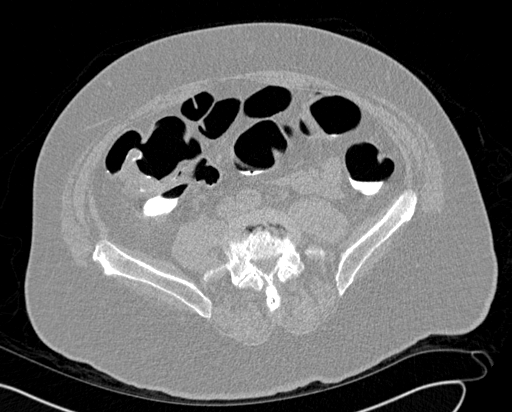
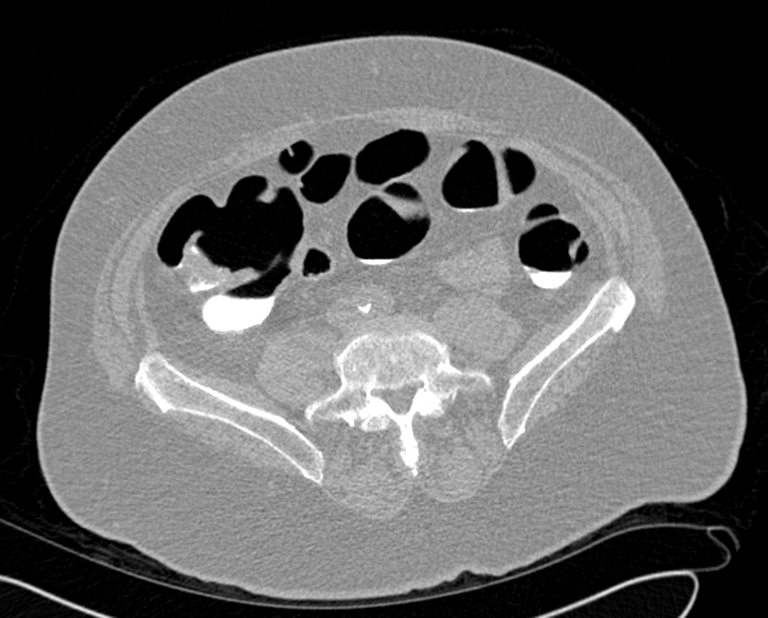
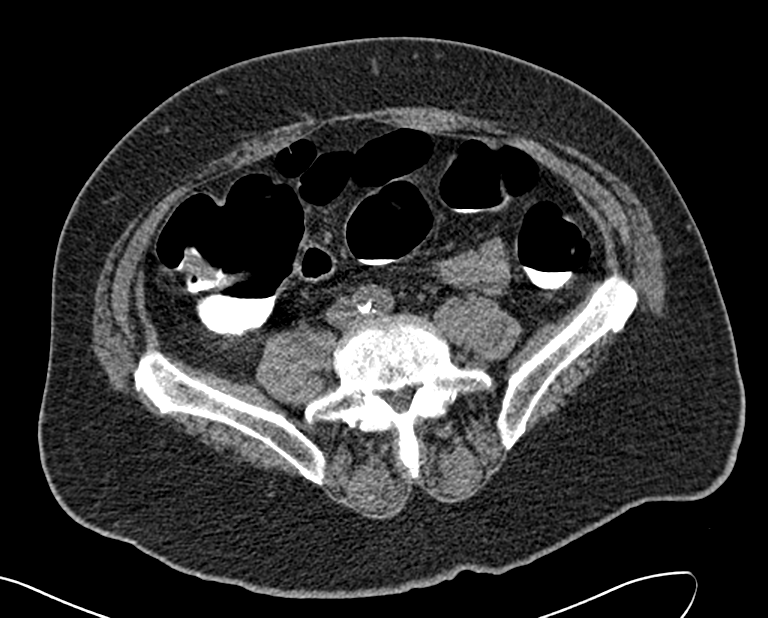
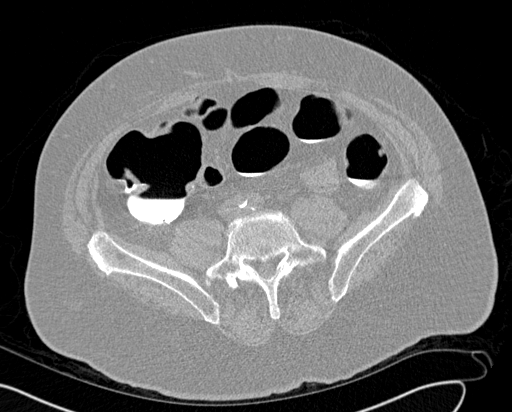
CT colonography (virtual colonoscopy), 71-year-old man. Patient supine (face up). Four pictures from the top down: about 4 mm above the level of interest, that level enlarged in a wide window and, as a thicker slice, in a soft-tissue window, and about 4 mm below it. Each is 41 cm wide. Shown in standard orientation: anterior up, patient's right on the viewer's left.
Level: about 2 cm below the top of the iliac crests.
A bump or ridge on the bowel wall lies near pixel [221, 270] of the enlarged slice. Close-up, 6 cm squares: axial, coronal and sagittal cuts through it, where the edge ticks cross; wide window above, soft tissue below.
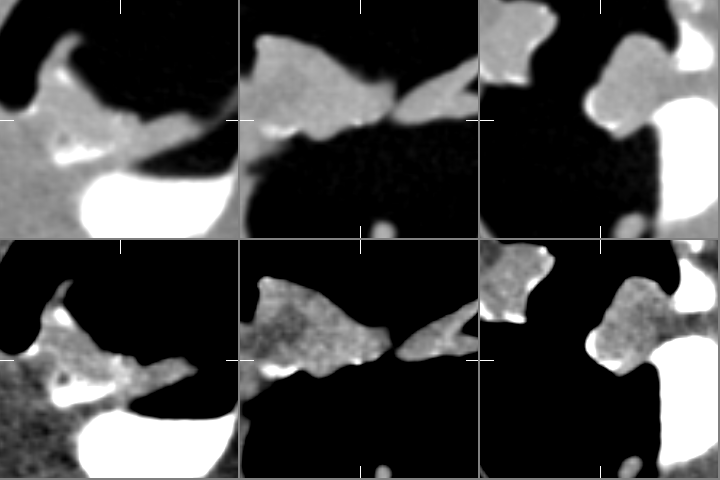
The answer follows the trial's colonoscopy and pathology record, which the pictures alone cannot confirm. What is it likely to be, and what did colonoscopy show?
A mass; the trial's record marks it at this level. Recorded size 55 mm, cecum.
Pathology: adenocarcinoma.
Size from colonoscopy. A mass falls in C-RADS (2023) category C4.